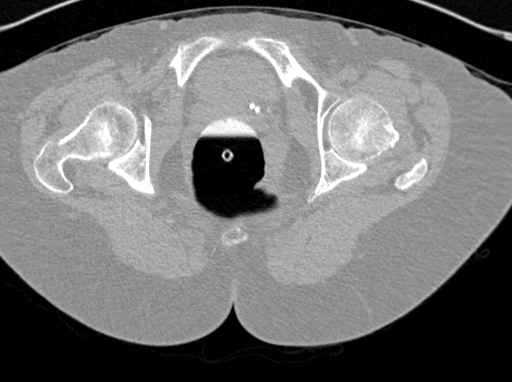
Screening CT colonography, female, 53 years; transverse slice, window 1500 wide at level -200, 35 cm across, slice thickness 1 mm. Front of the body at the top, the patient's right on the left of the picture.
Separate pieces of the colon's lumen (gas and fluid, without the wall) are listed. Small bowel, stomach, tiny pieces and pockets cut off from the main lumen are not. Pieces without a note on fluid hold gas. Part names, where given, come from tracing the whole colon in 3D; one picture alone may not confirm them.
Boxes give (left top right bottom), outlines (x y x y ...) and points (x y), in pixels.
Position: prone (lying on the front), as the fluid layers on the anterior side.
Level: about 16 cm below the top of the iliac crests. The open lumen of the colon shows in one place.
Rectum, near the midline, at (192 118 273 216): 4.8 cm wide, 15% of it is fluid, tagged (470 HU), up to 14 mm deep, fluid at (200 118 255 138).